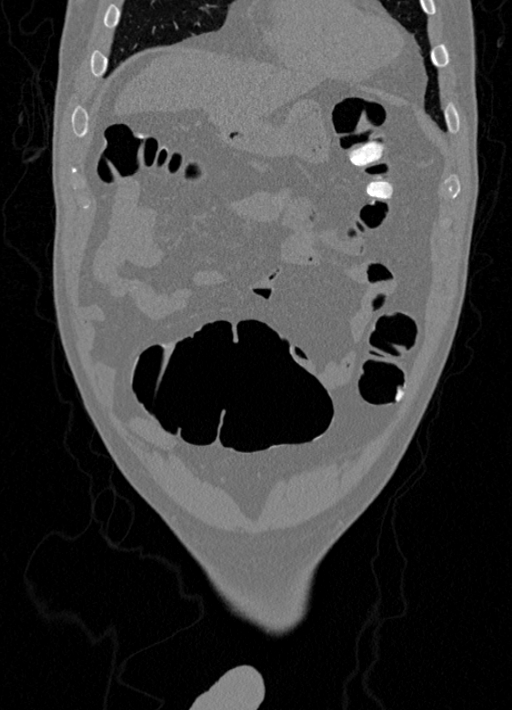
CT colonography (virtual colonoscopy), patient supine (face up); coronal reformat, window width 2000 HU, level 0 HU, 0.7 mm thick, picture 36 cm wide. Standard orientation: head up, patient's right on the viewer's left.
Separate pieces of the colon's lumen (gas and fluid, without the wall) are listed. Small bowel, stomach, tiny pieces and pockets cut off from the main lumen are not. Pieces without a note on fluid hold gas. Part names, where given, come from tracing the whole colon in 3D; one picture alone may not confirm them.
Pixels: a box is [left, top, right, bottom], an outline [x, y, x, y, ...], a point [x, y].
12 separate pieces of colon lumen.
| Part | Side | Place | Width | Content |
| --- | --- | --- | --- | --- |
| colon | on the patient's right | outline [115, 124, 127, 126, 132, 136, 139, 139, 140, 142, 135, 156, 137, 167, 134, 172, 122, 175, 111, 160, 103, 156, 111, 176, 110, 181, 105, 181, 98, 172, 98, 166, 108, 146, 105, 131, 109, 126] | 2.1 cm | gas |
| colon | across the midline | [133, 320, 332, 451] | 6.3 cm | gas-filled; some tagged residue lies along the wall |
| colon | on the patient's right | [145, 138, 156, 165] | 0.8 cm | gas |
| colon | on the patient's right | [169, 154, 180, 171] | 0.7 cm | gas |
| colon | on the patient's left | outline [348, 98, 358, 98, 380, 105, 384, 110, 383, 121, 380, 124, 374, 124, 376, 123, 370, 120, 366, 109, 363, 108, 352, 131, 337, 132, 332, 113, 336, 105] | 1.8 cm | gas |
| colon | on the patient's left | [340, 132, 368, 148] | 0.7 cm | gas |
| colon | on the patient's left | [350, 141, 383, 165] | 1.5 cm | filled with fluid, tagged bright, near 930 HU |
| colon | on the patient's left | [359, 361, 403, 403] | 2.5 cm | gas-filled; some tagged residue lies along the wall |
| colon | on the patient's left | outline [376, 201, 385, 204, 387, 209, 384, 212, 384, 216, 380, 222, 375, 227, 369, 227, 360, 216, 361, 209, 366, 205, 374, 206, 376, 204] | 1.4 cm | gas |
| colon | on the patient's left | [366, 164, 386, 173] | 0.5 cm | gas |
| colon | on the patient's left | [367, 181, 392, 197] | 1.2 cm | filled with fluid, contrast-tagged, about 930 HU |
| colon | on the patient's left | [370, 313, 416, 355] | 2.1 cm | gas |